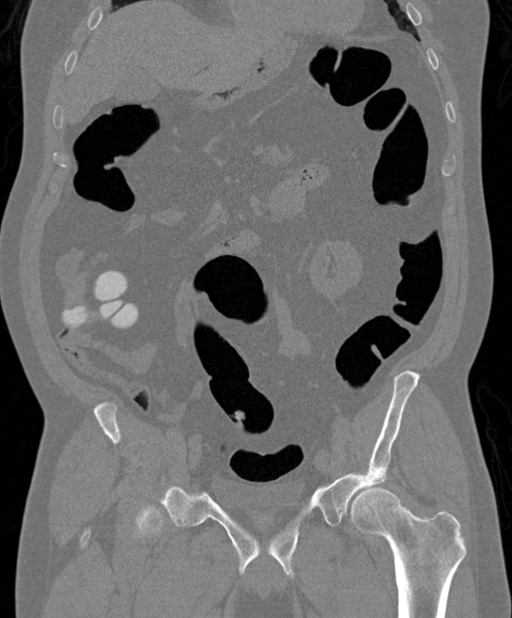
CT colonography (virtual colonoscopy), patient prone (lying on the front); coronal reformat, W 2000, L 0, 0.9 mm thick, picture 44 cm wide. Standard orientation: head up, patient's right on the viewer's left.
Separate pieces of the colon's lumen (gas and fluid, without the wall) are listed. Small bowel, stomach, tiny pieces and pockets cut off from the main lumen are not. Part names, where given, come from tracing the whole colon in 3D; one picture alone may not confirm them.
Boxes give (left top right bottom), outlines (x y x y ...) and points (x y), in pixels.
Colon lumen: 12 pieces.
| Part | Side | Place | Width | Content |
| --- | --- | --- | --- | --- |
| loop of colon | on the patient's right | (62 306 89 327) | 1.5 cm | filled with fluid, tagged (390 HU) |
| loop of colon | on the patient's right | outline (125 105 150 109 158 127 135 151 114 155 112 162 102 166 105 170 118 168 133 195 130 207 117 210 76 191 74 178 79 166 74 145 101 115 110 115 114 108) | 3.7 cm | gas-filled, no fluid |
| loop of colon | on the patient's right | (93 272 127 299) | 2.2 cm | filled with fluid, tagged (430 HU) |
| loop of colon | on the patient's right | (98 302 138 327) | 2.2 cm | filled with fluid, tagged (430 HU) |
| loop of colon | near the midline | (194 255 266 322) | 4.5 cm | filled with gas |
| loop of colon | near the midline | outline (200 325 216 332 242 359 248 372 247 382 271 406 272 419 266 429 260 432 245 429 245 412 235 409 227 413 213 395 210 387 213 377 204 368 195 344 195 330) | 3.1 cm | filled with gas |
| loop of colon | near the midline | (230 445 302 480) | 2.4 cm | filled with gas |
| loop of colon | on the patient's left | (310 47 390 105) | 3.9 cm | gas only |
| loop of colon | on the patient's left | outline (377 316 388 316 401 328 406 329 409 336 385 357 377 345 371 343 370 350 380 362 366 382 352 385 337 369 336 358 342 345 365 323) | 3.2 cm | filled with gas |
| loop of colon | on the patient's left | (364 88 405 129) | 2.6 cm | gas only |
| loop of colon | on the patient's left | (373 106 427 204) | 4.1 cm | gas-filled, no fluid |
| loop of colon | on the patient's left | (394 232 441 324) | 3.4 cm | no fluid |